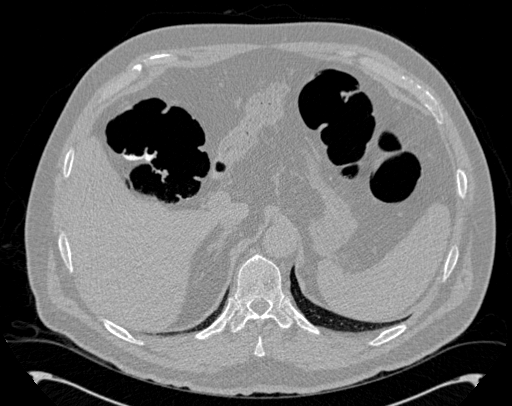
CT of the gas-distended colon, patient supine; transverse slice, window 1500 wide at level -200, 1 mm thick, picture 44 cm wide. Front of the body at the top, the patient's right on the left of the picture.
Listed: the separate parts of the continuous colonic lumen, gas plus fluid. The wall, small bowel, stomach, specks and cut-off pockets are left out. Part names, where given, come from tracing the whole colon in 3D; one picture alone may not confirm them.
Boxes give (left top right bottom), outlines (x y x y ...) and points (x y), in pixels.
Level: about 18 cm above the iliac crests. The open lumen of the colon shows in 5 places.
Right colic (hepatic) flexure running into the ascending colon, on the patient's right, at outline (153 98 165 104 161 114 171 107 183 109 198 123 204 136 203 143 196 148 206 153 208 170 204 176 192 176 199 182 197 191 185 197 175 193 175 201 169 202 153 192 145 193 135 188 131 180 130 174 136 167 149 165 163 184 167 182 168 170 151 162 157 157 156 149 149 153 145 146 140 155 126 153 125 147 117 152 107 141 110 121 139 102): 4.0 cm wide, gas-filled; some tagged residue lies along the wall. Transverse colon near the splenic flexure, on the patient's left, at (299 70 374 164): 3.8 cm wide, filled with gas. Splenic flexure running into the transverse colon, on the patient's left, at (342 165 357 176): 0.7 cm wide, gas only. Descending colon near the splenic flexure, on the patient's left, at (370 152 420 201): 3.4 cm wide, filled with gas. Descending colon, on the patient's left, at (379 133 400 150): 1.4 cm wide, gas-filled, no fluid.